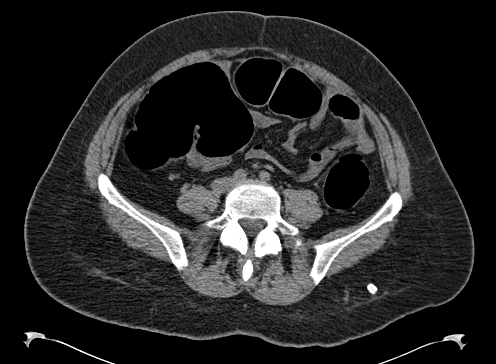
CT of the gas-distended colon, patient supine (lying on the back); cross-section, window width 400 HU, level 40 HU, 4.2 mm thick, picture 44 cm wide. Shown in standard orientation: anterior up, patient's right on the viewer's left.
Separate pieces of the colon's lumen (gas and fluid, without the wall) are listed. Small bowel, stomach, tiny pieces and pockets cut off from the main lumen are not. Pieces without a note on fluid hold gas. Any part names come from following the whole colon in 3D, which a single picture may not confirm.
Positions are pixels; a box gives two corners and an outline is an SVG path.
The slice lies about 2 cm below the top of the iliac crests. 5 separate pieces of colon lumen.
| Part | Side | Place | Width |
| --- | --- | --- | --- |
| ascending colon | on the patient's right | outline M131 133L140 135L160 150L165 156L164 160L159 164L150 167H144L136 164L130 157L127 148V140Z | 2.2 cm |
| cecum near the ascending colon | on the patient's right | x1=136 y1=63 x2=252 y2=155 | 4.8 cm |
| sigmoid colon | near the midline | x1=236 y1=59 x2=280 y2=103 | 3.2 cm |
| sigmoid colon | on the patient's left | x1=270 y1=70 x2=320 y2=116 | 3.4 cm |
| junction of the sigmoid and descending colon | on the patient's left | x1=325 y1=162 x2=367 y2=207 | 3.2 cm |